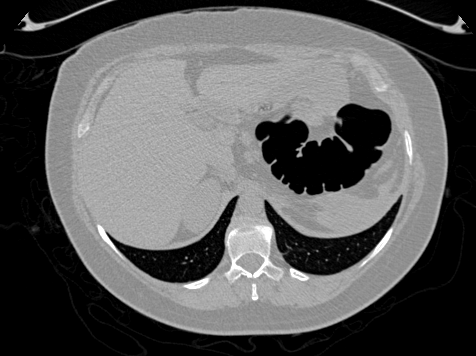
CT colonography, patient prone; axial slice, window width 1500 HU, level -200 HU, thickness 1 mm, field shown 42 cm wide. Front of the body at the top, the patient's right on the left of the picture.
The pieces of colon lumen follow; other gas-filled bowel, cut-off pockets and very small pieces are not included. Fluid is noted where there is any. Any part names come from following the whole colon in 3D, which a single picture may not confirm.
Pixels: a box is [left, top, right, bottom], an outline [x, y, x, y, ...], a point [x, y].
The slice lies about 16 cm above the iliac crests. One piece of colon lumen.
1. Splenic flexure running into the transverse colon, on the patient's left: outline [350, 104, 382, 111, 390, 122, 386, 140, 373, 147, 379, 157, 360, 179, 347, 187, 340, 183, 337, 190, 322, 182, 322, 191, 310, 194, 305, 185, 300, 193, 290, 188, 283, 173, 273, 174, 277, 159, 265, 160, 262, 145, 270, 136, 257, 138, 259, 124, 285, 117, 285, 124, 301, 121, 307, 136, 294, 149, 296, 158, 308, 142, 319, 147, 334, 137, 351, 153, 353, 146, 335, 129, 343, 124, 338, 112]; 3.6 cm wide.
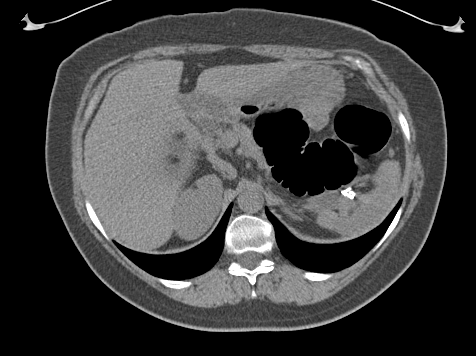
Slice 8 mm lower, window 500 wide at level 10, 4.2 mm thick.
The open lumen of the colon shows in 2 places.
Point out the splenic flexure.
Splenic flexure running into the transverse colon, on the patient's left, outline [285, 110, 297, 112, 300, 117, 295, 121, 306, 125, 307, 137, 299, 146, 300, 155, 314, 143, 321, 150, 326, 140, 333, 141, 337, 151, 339, 142, 350, 152, 354, 173, 349, 180, 331, 188, 323, 184, 322, 190, 316, 193, 306, 189, 297, 194, 289, 185, 283, 185, 283, 178, 279, 181, 274, 176, 275, 164, 270, 164, 264, 152, 267, 145, 260, 145, 254, 129, 267, 116], 3.3 cm wide; on the patient's left, [336, 107, 390, 150], 3.1 cm wide.
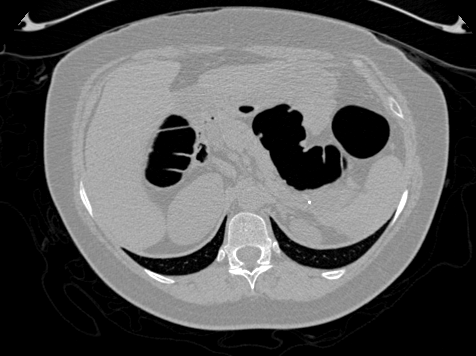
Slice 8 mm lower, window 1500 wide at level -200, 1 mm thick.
Colon lumen: 4 pieces.
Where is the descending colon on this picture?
On the patient's left, [332, 106, 388, 157], 4.1 cm wide.
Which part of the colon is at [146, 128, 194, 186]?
Hepatic flexure, 2.0 cm wide.
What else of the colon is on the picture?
Transverse colon near the hepatic flexure, on the patient's right, outline [172, 115, 181, 117, 186, 121, 187, 124, 161, 128, 161, 126, 167, 118], 1.0 cm wide.
Splenic flexure running into the transverse colon, on the patient's left, outline [283, 104, 289, 107, 288, 113, 294, 110, 302, 117, 300, 125, 305, 136, 298, 145, 303, 153, 315, 146, 321, 147, 324, 164, 325, 147, 331, 145, 337, 149, 340, 174, 334, 180, 317, 187, 298, 189, 281, 176, 270, 151, 260, 139, 263, 133, 256, 134, 252, 125, 259, 113], 3.5 cm wide.